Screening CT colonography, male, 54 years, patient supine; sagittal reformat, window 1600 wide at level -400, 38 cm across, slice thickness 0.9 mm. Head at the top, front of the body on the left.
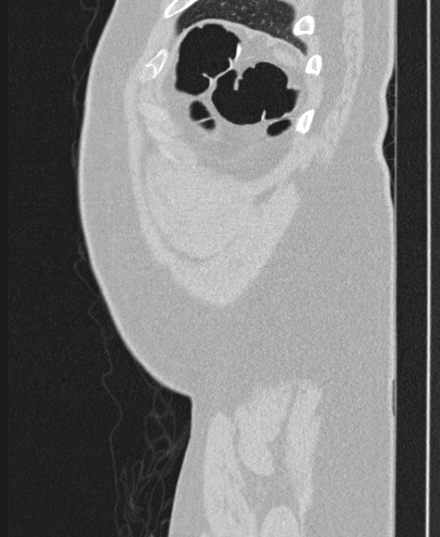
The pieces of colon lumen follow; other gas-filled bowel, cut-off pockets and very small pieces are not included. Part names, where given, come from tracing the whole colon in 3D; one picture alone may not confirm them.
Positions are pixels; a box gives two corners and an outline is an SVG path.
The plane lies 14 cm left of the midline. 4 separate pieces of colon lumen.
Splenic flexure at x1=176 y1=24 x2=238 y2=94: 3.8 cm wide, gas-filled; some tagged residue lies along the wall. Transverse colon at x1=191 y1=101 x2=208 y2=119: 1.2 cm wide, gas only. Descending colon at x1=212 y1=62 x2=295 y2=124: 3.7 cm wide, gas only. Descending colon at x1=268 y1=120 x2=289 y2=134: 0.9 cm wide, no fluid.